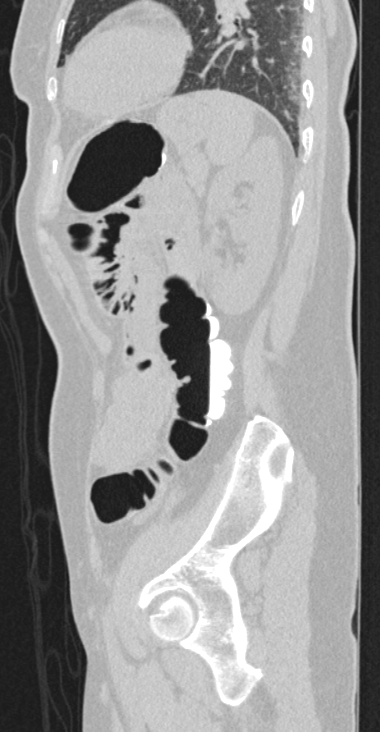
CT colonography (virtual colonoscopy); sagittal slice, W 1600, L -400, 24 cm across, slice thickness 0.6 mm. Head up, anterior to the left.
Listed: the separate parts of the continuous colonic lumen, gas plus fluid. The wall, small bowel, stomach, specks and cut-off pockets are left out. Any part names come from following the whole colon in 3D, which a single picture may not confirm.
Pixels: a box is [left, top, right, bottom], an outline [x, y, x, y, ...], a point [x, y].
The fluid lies against the back wall of the bowel, so the patient is supine (face up).
The plane lies 7 cm left of the midline. Colon lumen: 5 pieces.
Left colic (splenic) flexure running into the transverse colon at [68, 122, 162, 210]: 3.9 cm wide, no fluid. Transverse colon at [69, 224, 91, 249]: 1.0 cm wide, filled with gas. Sigmoid-descending junction at [91, 470, 153, 522]: 2.5 cm wide, gas only. Descending colon at outline [170, 279, 182, 280, 195, 297, 208, 303, 209, 314, 218, 322, 214, 338, 230, 348, 233, 368, 227, 375, 230, 387, 221, 397, 224, 409, 208, 425, 179, 414, 177, 394, 191, 376, 178, 378, 172, 368, 177, 360, 169, 359, 161, 343, 161, 333, 169, 327, 161, 319, 160, 311, 169, 300, 166, 296, 170, 290, 165, 284]: 3.1 cm wide, fluid fills about 30%, tagged bright, near 1010 HU, fluid at [202, 303, 233, 425]. Sigmoid-descending junction at [170, 420, 206, 460]: 1.8 cm wide, filled with gas.